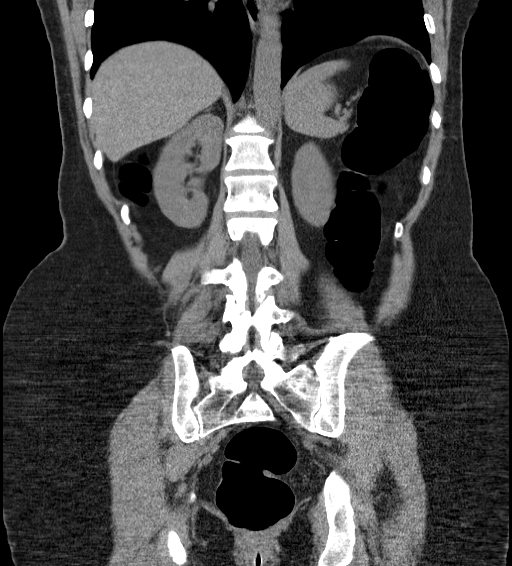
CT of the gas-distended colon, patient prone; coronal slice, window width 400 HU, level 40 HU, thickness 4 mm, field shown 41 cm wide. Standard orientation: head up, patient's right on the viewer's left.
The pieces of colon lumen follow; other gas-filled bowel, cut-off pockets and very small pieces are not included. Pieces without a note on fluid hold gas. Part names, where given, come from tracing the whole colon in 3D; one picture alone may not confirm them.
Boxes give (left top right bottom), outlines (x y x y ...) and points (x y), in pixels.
The open lumen of the colon shows in 6 places.
1. Hepatic flexure, on the patient's right: (123 165 148 189); 1.6 cm wide.
2. Hepatic flexure running into the ascending colon, on the patient's right: (127 187 141 198); 0.5 cm wide.
3. Rectum, near the midline: (217 429 295 527); 4.2 cm wide.
4. Descending colon, on the patient's left: (325 193 379 286); 3.7 cm wide.
5. Descending colon, on the patient's left: (342 174 365 188); 1.1 cm wide.
6. Descending colon running into the splenic flexure, on the patient's left: (343 49 431 172); 5.5 cm wide.